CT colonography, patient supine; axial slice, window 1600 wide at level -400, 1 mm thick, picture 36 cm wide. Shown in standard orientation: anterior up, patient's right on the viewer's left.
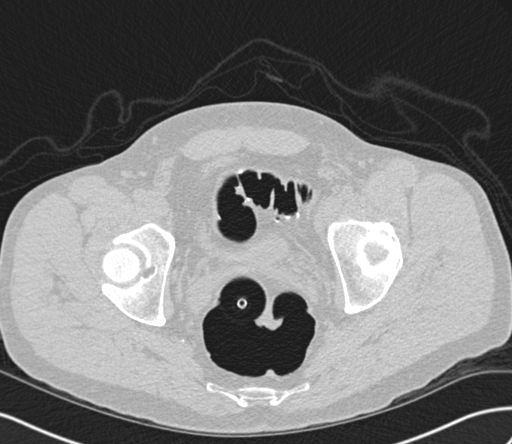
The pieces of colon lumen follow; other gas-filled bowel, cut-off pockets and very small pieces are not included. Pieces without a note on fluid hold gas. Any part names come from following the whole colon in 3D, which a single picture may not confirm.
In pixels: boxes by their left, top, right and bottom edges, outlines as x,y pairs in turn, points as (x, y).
The slice lies about 13 cm below the iliac crests. 3 separate pieces of colon lumen.
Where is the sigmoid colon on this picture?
Near the midline, (l=218, t=177, r=255, b=240), 2.4 cm wide; near the midline, outline (247,171,254,172,258,180,262,178,263,173,271,175,279,181,285,192,287,191,288,184,291,182,293,184,296,210,286,214,283,211,279,213,279,209,274,207,275,189,273,187,269,193,268,205,263,207,259,203,256,204,250,196,247,196,239,177,239,175), 1.5 cm wide, gas, with bright residue at its wall.
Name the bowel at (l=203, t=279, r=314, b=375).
Rectum near the sigmoid colon, 3.8 cm wide.